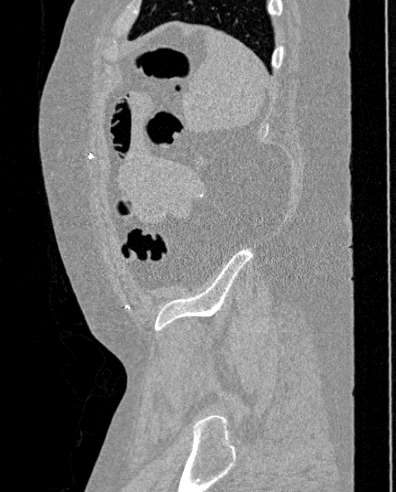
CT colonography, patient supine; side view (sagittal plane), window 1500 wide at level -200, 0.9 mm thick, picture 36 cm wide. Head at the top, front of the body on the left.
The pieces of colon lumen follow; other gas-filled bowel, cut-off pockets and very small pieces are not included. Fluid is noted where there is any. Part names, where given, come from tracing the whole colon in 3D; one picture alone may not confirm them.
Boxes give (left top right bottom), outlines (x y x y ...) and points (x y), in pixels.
The plane lies 13 cm left of the midline. 3 separate pieces of colon lumen.
Junction of the sigmoid and descending colon at outline (134 229 140 229 140 234 142 236 149 235 153 240 156 240 158 235 164 244 166 249 165 252 162 251 158 259 152 259 152 252 148 248 145 250 146 257 141 259 133 249 128 247 128 256 125 256 122 252 122 248 127 244 129 233): 1.5 cm wide. Splenic flexure at (137 49 188 77): 2.5 cm wide. Descending colon at (147 111 182 142): 2.2 cm wide.